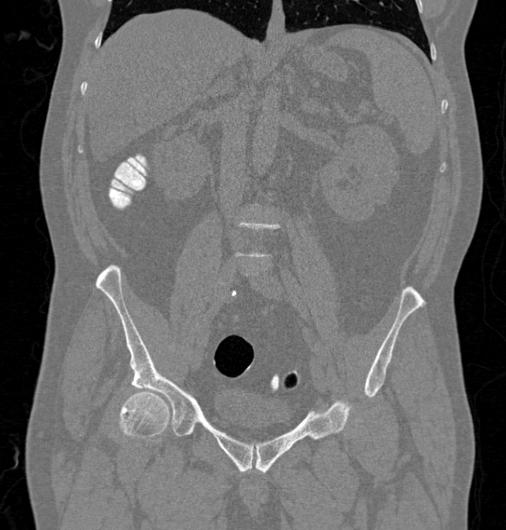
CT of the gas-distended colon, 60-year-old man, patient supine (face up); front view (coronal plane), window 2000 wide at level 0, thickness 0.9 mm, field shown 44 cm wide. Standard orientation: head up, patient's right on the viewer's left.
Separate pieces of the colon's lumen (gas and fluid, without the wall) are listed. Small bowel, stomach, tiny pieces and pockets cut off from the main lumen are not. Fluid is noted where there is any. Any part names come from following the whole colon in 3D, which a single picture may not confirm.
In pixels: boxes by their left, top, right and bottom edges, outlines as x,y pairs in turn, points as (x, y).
Colon lumen: 3 pieces.
1. Hepatic flexure, on the patient's right: outline (138,154,144,156,148,164,145,185,142,189,137,189,127,194,126,196,130,200,129,204,124,209,117,209,108,196,115,170,127,158); 2.6 cm wide; fluid-filled, almost no gas, tagged bright, near 790 HU.
2. Sigmoid colon, near the midline: (l=215, t=335, r=253, b=376); 3.0 cm wide.
3. Sigmoid colon, on the patient's left: (l=286, t=374, r=295, b=386); 0.8 cm wide.